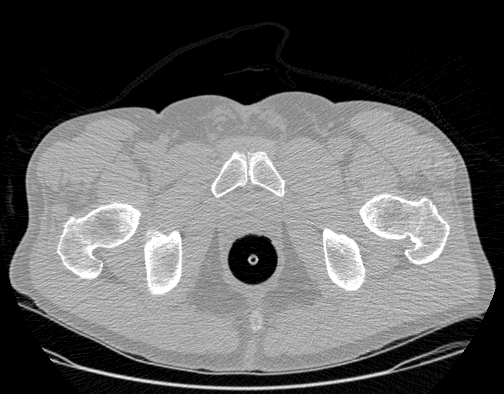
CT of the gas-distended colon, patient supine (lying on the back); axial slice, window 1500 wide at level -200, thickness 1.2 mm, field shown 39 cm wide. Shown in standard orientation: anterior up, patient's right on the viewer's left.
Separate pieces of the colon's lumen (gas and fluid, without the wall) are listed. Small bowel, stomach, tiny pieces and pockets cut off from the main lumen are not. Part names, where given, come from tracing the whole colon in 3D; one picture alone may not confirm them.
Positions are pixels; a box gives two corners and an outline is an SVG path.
Level: about 19 cm below the iliac crests. One piece of colon lumen.
1. Rectum, near the midline: x1=228 y1=236 x2=276 y2=283; 3.6 cm wide; filled with gas.
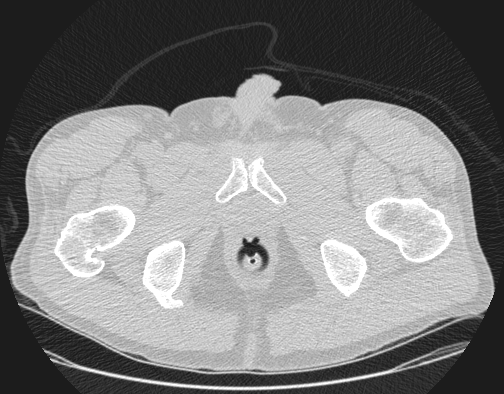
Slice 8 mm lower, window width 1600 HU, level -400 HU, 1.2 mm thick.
The open lumen of the colon shows in one place.
1. Rectum, near the midline: outline M255 238L258 239L256 244L259 245L265 252L267 257L265 262V259L258 251H255L251 255H249L247 252H243V254L241 255L242 254L240 251L245 247L243 242L244 239L247 243H251Z; 0.9 cm wide; no fluid.